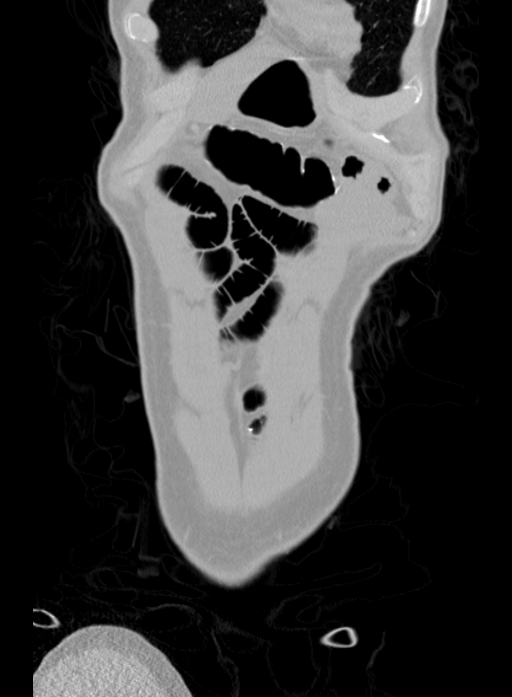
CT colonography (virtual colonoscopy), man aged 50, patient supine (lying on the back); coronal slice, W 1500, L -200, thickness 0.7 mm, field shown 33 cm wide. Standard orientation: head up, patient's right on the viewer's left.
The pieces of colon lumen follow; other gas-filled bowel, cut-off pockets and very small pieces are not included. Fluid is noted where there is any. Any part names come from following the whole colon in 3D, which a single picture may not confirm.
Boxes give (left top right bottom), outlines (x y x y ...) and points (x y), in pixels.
Colon lumen: one piece.
| Part | Side | Place | Width |
| --- | --- | --- | --- |
| transverse colon near the hepatic flexure | across the midline | outline (217 125 229 132 238 130 278 144 283 155 287 149 295 150 301 176 307 159 322 161 333 192 307 206 283 204 248 183 231 180 207 153 209 135) | 3.2 cm |